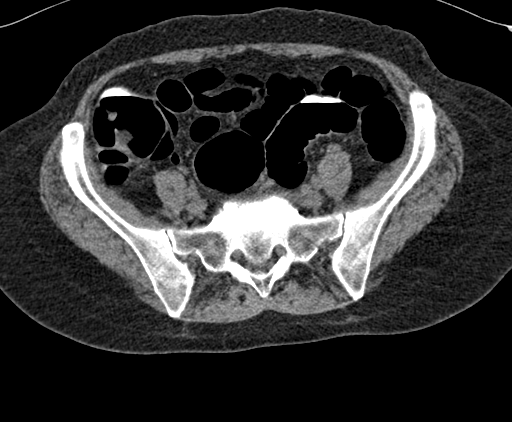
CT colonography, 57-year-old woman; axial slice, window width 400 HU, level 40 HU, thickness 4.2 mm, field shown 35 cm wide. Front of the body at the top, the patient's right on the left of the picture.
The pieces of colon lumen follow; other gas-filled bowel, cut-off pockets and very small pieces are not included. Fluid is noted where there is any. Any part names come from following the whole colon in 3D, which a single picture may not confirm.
Boxes give (left top right bottom), outlines (x y x y ...) and points (x y), in pixels.
Patient prone: fluid settles along the front wall.
Height: about 4 cm below the top of the iliac crests. 8 separate pieces of colon lumen.
| Part | Side | Place | Width | Content |
| --- | --- | --- | --- | --- |
| cecum | on the patient's right | (95 112 113 144) | 1.1 cm | gas |
| upper cecum or lowest ascending colon | on the patient's right | (100 152 126 160) | 0.6 cm | gas |
| cecum | on the patient's right | outline (113 89 129 92 133 98 149 103 160 116 163 128 148 153 142 155 133 147 137 135 132 127 114 125 120 113 119 109 112 108 103 102 105 99 103 94) | 2.0 cm | 10% of it is fluid, tagged bright, near 330 HU, up to 7 mm deep, fluid at (103 89 132 98) |
| upper cecum or lowest ascending colon | on the patient's right | (109 169 124 180) | 0.8 cm | gas |
| cecum | on the patient's right | (154 137 170 156) | 0.6 cm | gas |
| sigmoid colon | near the midline | (196 133 262 188) | 3.5 cm | gas |
| sigmoid colon | on the patient's left | outline (307 97 338 100 339 104 353 110 354 123 343 130 330 126 326 131 317 131 308 137 301 147 301 157 294 163 296 167 304 165 305 171 299 180 285 183 270 173 267 143 284 118) | 2.3 cm | fluid fills about 5%, tagged bright, near 960 HU, up to 5 mm deep, fluid at (302 97 338 103) |
| sigmoid-descending junction | on the patient's left | (363 101 402 158) | 2.5 cm | gas |